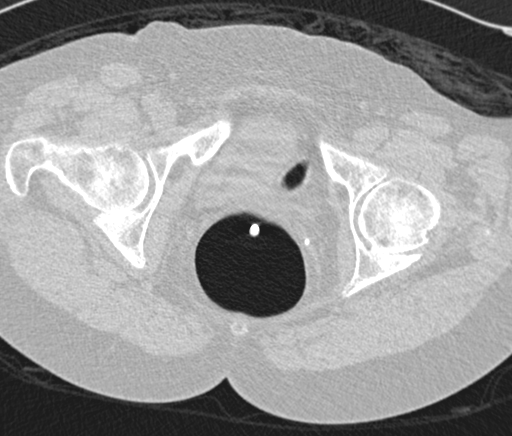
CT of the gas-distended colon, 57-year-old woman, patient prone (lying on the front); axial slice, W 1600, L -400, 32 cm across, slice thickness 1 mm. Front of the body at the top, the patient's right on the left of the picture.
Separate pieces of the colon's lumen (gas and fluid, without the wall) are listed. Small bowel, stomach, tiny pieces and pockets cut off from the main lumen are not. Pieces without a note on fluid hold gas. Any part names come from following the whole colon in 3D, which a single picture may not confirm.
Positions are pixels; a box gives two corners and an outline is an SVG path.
The slice lies about 14 cm below the iliac crests. 2 separate pieces of colon lumen.
1. Rectum, near the midline: x1=195 y1=214 x2=304 y2=316; 5.0 cm wide; gas, with bright residue at its wall.
2. Sigmoid colon, on the patient's left: x1=286 y1=164 x2=304 y2=186; 0.8 cm wide.